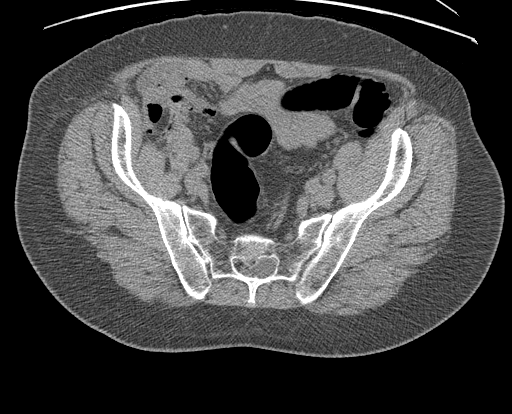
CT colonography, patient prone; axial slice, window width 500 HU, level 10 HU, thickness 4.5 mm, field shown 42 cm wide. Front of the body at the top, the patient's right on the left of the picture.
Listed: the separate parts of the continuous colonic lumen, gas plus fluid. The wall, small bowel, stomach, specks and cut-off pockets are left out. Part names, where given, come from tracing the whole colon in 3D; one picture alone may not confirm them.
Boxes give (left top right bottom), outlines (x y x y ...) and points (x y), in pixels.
The slice lies about 8 cm below the top of the iliac crests. 4 separate pieces of colon lumen.
1. Sigmoid colon, near the midline: (212 141 258 219); 3.5 cm wide; no fluid.
2. Sigmoid colon, near the midline: (229 115 270 154); 2.6 cm wide; no fluid.
3. Sigmoid colon, on the patient's left: (286 77 355 108); 2.3 cm wide; no fluid.
4. Sigmoid colon, on the patient's left: outline (367 81 381 85 382 88 379 92 382 95 387 96 383 100 387 104 386 107 381 111 378 119 372 125 367 125 370 122 367 119 354 120 356 107 361 98 364 83); 2.0 cm wide; gas-filled, no fluid.